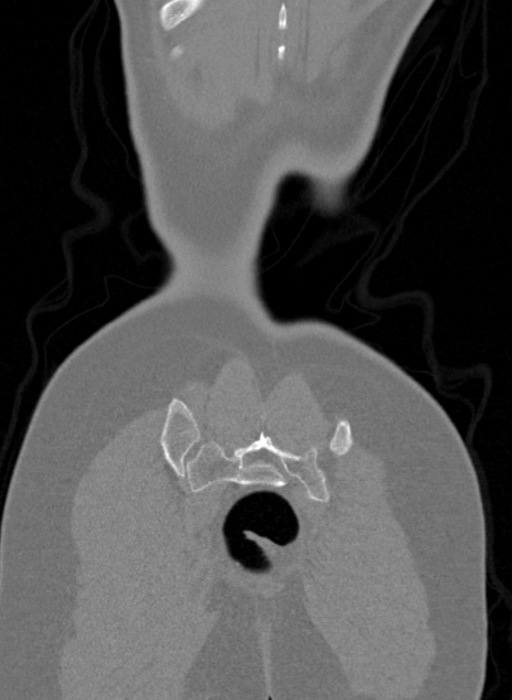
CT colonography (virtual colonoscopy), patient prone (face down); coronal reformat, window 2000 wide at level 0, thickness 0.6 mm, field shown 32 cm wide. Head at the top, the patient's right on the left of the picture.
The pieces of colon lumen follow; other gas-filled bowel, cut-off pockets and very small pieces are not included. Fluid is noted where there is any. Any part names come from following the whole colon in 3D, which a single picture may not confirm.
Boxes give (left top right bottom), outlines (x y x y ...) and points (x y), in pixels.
Colon lumen: one piece.
1. Rectum near the sigmoid colon, near the midline: outline (255 493 273 493 285 500 294 514 297 529 293 538 284 544 250 529 242 530 244 538 253 541 266 562 263 567 253 568 232 556 224 527 234 505); 2.7 cm wide.